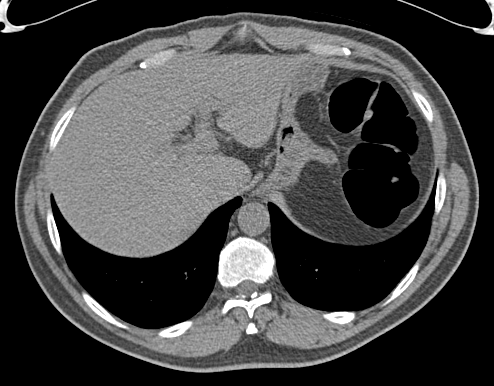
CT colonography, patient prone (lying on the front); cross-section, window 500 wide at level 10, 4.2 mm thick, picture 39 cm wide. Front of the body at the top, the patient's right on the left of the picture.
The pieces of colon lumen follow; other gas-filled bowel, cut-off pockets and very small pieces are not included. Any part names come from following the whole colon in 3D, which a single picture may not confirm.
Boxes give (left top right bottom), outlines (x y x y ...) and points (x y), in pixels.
Level: about 20 cm above the top of the iliac crests. 3 separate pieces of colon lumen.
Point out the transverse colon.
On the patient's left, (330 79 374 131), 2.7 cm wide, filled with gas; left colic (splenic) flexure running into the transverse colon, on the patient's left, outline (382 84 389 85 398 96 406 111 403 116 412 122 415 141 410 151 389 141 367 140 363 137 366 124 376 112 374 104), 2.6 cm wide, filled with gas.
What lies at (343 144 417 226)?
Descending colon running into the left colic (splenic) flexure, 3.5 cm wide, filled with gas.